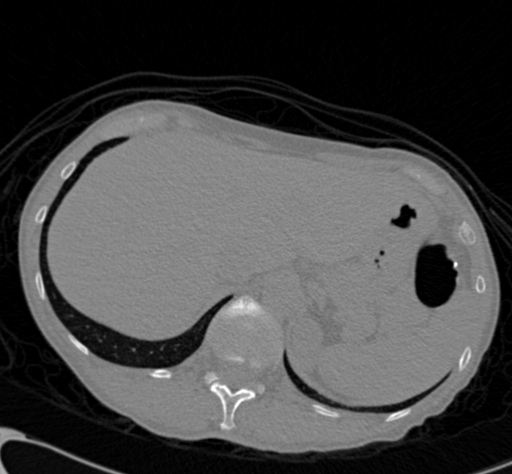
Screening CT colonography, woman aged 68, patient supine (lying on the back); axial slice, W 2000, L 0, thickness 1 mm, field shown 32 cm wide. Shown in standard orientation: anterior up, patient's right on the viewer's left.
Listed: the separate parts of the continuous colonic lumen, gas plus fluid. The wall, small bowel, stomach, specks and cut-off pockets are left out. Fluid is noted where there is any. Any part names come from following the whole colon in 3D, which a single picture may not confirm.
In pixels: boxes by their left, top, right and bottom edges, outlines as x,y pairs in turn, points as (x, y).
Height: about 12 cm above the top of the iliac crests. Colon lumen: one piece.
1. Splenic flexure, on the patient's left: (l=416, t=245, r=456, b=306); 2.5 cm wide.